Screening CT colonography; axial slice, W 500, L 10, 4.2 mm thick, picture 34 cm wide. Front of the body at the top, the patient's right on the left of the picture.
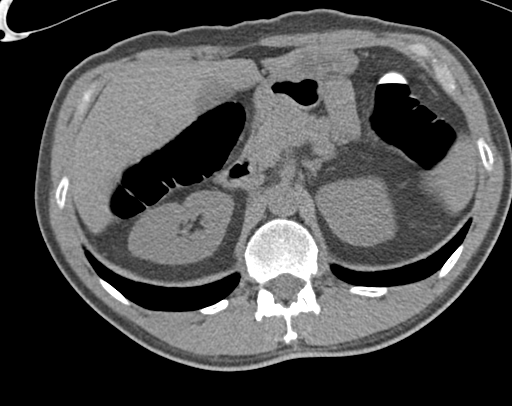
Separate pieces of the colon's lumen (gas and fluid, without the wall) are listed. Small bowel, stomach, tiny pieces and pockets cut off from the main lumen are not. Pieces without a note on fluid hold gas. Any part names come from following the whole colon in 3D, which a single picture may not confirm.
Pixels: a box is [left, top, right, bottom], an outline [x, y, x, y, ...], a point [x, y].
The fluid lies against the anterior wall of the bowel, so the patient is prone (lying on the front).
Height: about 13 cm above the top of the iliac crests. Colon lumen: 3 pieces.
1. Hepatic flexure, on the patient's right: outline [119, 190, 122, 190, 137, 201, 143, 206, 143, 208, 124, 217, 119, 215, 114, 207, 114, 200]; 1.3 cm wide.
2. Transverse colon running into the hepatic flexure, on the patient's right: outline [226, 105, 238, 106, 243, 117, 241, 128, 217, 169, 208, 175, 200, 171, 201, 177, 188, 183, 170, 174, 172, 186, 158, 178, 166, 191, 149, 204, 124, 184, 127, 174, 144, 160, 176, 143, 203, 116]; 3.2 cm wide.
3. Splenic flexure, on the patient's left: outline [388, 74, 399, 75, 407, 90, 404, 97, 416, 101, 407, 109, 409, 112, 422, 106, 434, 116, 426, 122, 428, 126, 441, 121, 452, 132, 438, 158, 418, 160, 377, 128, 377, 92, 380, 81]; 2.5 cm wide; about 5% fluid, tagged bright, near 780 HU, up to 7 mm deep, fluid at [380, 74, 404, 84].